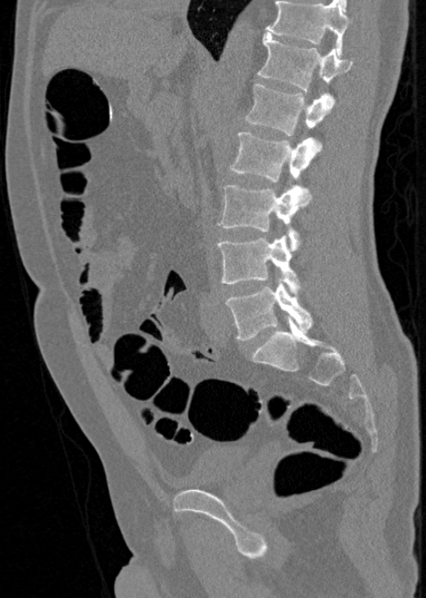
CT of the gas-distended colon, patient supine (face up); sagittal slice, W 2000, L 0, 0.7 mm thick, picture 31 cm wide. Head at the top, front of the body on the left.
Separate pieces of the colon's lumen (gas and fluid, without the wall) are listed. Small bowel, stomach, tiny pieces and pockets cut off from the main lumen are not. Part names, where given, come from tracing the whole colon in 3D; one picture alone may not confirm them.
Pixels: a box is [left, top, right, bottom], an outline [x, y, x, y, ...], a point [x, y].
The plane lies 1 cm right of the midline. 10 separate pieces of colon lumen.
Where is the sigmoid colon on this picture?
Outline [128, 334, 140, 336, 144, 340, 137, 350, 139, 353, 146, 353, 150, 347, 155, 346, 164, 356, 168, 366, 168, 375, 146, 399, 136, 398, 126, 390, 125, 383, 133, 372, 132, 369, 118, 370, 119, 379, 116, 379, 112, 373, 115, 366, 115, 345, 122, 336], 2.5 cm wide, gas-filled, no fluid; [154, 378, 188, 412], 1.9 cm wide, gas-filled, no fluid; [156, 419, 176, 438], 1.1 cm wide, filled with gas; [175, 429, 190, 442], 0.8 cm wide, gas only; sigmoid colon near the rectum, [189, 380, 260, 440], 4.2 cm wide, filled with gas.
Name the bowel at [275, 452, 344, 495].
Rectum, 2.7 cm wide, no fluid.
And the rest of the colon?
Transverse colon, [46, 69, 112, 139], 3.4 cm wide, under 5% fluid, tagged (680 HU), up to 4 mm deep, fluid at [108, 105, 112, 118].
Transverse colon, [47, 112, 55, 132], 0.5 cm wide, filled with gas.
Rectosigmoid region, [268, 396, 287, 418], 1.2 cm wide, gas only.
Rectum near the sigmoid colon, outline [306, 404, 316, 406, 316, 409, 328, 416, 337, 427, 352, 435, 360, 448, 355, 457, 338, 456, 327, 449, 314, 447, 314, 440, 300, 442, 290, 436, 288, 424, 291, 416], 2.4 cm wide, gas only.